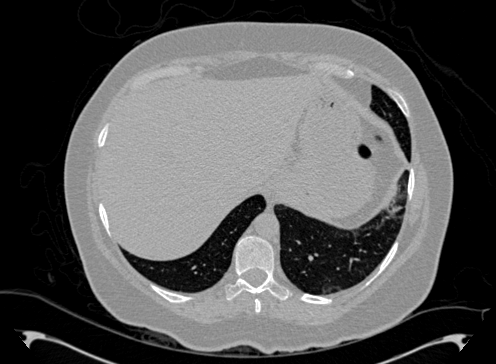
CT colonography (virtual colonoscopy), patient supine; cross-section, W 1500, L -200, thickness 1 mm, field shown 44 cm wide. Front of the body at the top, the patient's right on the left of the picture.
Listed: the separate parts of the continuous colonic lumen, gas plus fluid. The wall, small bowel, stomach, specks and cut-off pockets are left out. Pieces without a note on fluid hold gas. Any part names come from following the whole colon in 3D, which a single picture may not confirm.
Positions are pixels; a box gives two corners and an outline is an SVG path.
The slice lies about 18 cm above the top of the iliac crests. Colon lumen: one piece.
1. Splenic flexure, on the patient's left: x1=359 y1=145 x2=370 y2=157; 0.8 cm wide.